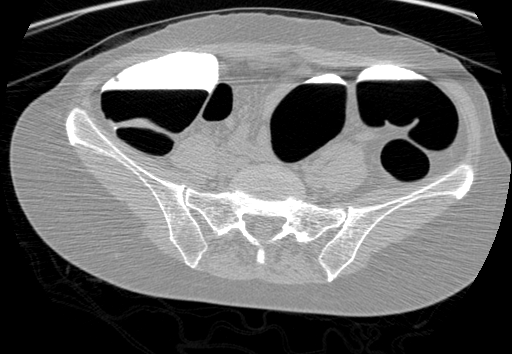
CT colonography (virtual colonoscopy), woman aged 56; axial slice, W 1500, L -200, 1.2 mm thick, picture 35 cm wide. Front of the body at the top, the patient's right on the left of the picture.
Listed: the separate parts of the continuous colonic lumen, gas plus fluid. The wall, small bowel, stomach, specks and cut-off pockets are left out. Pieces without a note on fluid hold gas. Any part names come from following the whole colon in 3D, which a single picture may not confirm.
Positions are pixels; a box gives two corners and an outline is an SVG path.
Position: prone (lying on the front), as the fluid layers on the front side.
The slice lies about 3 cm below the iliac crests. Colon lumen: 5 pieces.
1. Cecum near the ascending colon, on the patient's right: x1=101 y1=51 x2=209 y2=131; 4.7 cm wide; about 50% fluid, contrast-tagged, about 950 HU, up to 29 mm deep, fluid at x1=102 y1=51 x2=209 y2=93.
2. Cecum-ascending junction, on the patient's right: outline M126 128L149 130L152 131V133L160 134L172 142L171 148L161 155L141 150L128 143L127 140L118 135V129Z; 1.4 cm wide.
3. Transverse colon, on the patient's left: x1=271 y1=74 x2=345 y2=161; 4.2 cm wide; about 5% fluid, tagged bright, near 1610 HU, up to 8 mm deep, fluid at x1=303 y1=74 x2=343 y2=85.
4. Transverse colon, on the patient's left: x1=357 y1=64 x2=457 y2=149; 3.7 cm wide; 15% of it is fluid, tagged bright, near 1600 HU, up to 13 mm deep, fluid at x1=358 y1=64 x2=426 y2=82.
5. Sigmoid-descending junction, on the patient's left: x1=381 y1=140 x2=428 y2=180; 2.4 cm wide.